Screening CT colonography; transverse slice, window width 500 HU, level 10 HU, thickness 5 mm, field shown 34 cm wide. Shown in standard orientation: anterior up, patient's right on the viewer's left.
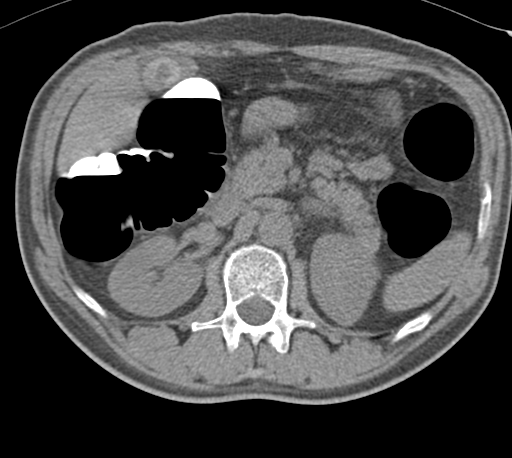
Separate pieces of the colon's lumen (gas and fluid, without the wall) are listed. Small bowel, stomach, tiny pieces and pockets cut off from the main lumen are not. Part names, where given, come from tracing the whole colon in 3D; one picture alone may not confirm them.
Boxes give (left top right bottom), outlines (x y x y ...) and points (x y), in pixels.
Position: prone, as the fluid layers on the front side.
The slice lies about 10 cm above the iliac crests. The open lumen of the colon shows in 3 places.
| Part | Side | Place | Width | Content |
| --- | --- | --- | --- | --- |
| transverse colon running into the hepatic flexure | on the patient's right | outline (187 79 216 88 224 148 198 152 224 158 216 165 223 171 221 181 214 190 201 186 202 204 179 220 171 214 165 225 146 228 138 214 137 227 128 209 118 220 118 233 131 236 112 257 73 252 62 233 66 212 59 183 73 180 67 176 75 163 105 153 115 156 120 175 123 151 145 150 148 164 153 153 172 161 172 149 145 147 138 130 152 120 146 110) | 4.3 cm | 10% of it is fluid, contrast-tagged, about 890 HU, up to 18 mm deep, fluid at (162 79 218 100), (121 149 146 156) and (67 153 119 179) |
| descending colon | on the patient's left | (379 185 449 255) | 3.6 cm | gas-filled, no fluid |
| transverse colon | on the patient's left | (406 111 471 177) | 4.0 cm | gas-filled, no fluid |
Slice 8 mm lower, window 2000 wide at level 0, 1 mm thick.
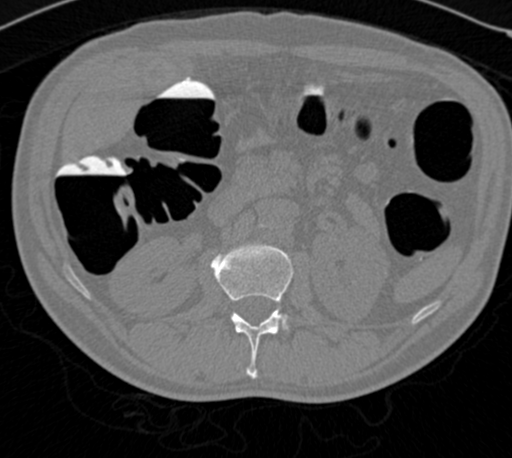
The open lumen of the colon shows in 5 places.
| Part | Side | Place | Width | Content |
| --- | --- | --- | --- | --- |
| hepatic flexure running into the ascending colon | on the patient's right | outline (89 156 118 160 127 176 134 169 126 159 139 162 142 158 151 168 158 164 174 170 184 163 211 165 218 169 220 178 212 190 206 191 179 173 200 194 200 199 193 199 194 208 180 219 172 217 162 200 167 217 164 222 154 216 145 221 126 179 111 199 124 231 128 229 129 218 134 220 136 241 109 271 95 273 85 268 69 243 69 238 73 238 55 188 61 167) | 3.8 cm | about 10% fluid, tagged bright, near 850 HU, up to 14 mm deep, fluid at (56 156 126 177) |
| transverse colon | on the patient's right | (134 79 220 157) | 4.1 cm | fluid fills about 15%, tagged bright, near 880 HU, up to 14 mm deep, fluid at (156 79 213 100) |
| transverse colon | on the patient's left | (298 87 325 134) | 1.7 cm | about 20% fluid, tagged (490 HU), up to 7 mm deep, fluid at (302 87 323 96) |
| descending colon | on the patient's left | (385 194 449 255) | 3.4 cm | gas only |
| transverse colon | on the patient's left | (414 102 471 180) | 3.7 cm | gas only |
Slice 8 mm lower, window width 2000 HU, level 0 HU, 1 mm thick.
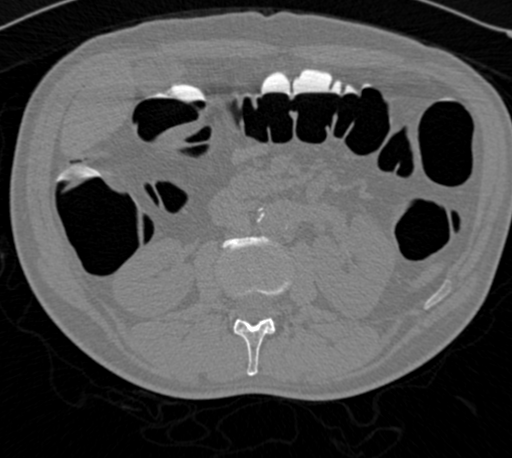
Colon lumen: 9 pieces.
| Part | Side | Place | Width | Content |
| --- | --- | --- | --- | --- |
| ascending colon near the hepatic flexure | on the patient's right | (56 165 137 274) | 4.6 cm | about 10% fluid, tagged (420 HU), up to 12 mm deep, fluid at (57 165 101 182) |
| transverse colon | on the patient's right | outline (179 85 193 86 203 95 204 105 201 107 193 100 183 101 195 110 196 118 169 126 149 140 144 139 138 132 138 122 133 120 135 109 147 100 148 96 165 93 171 87) | 2.4 cm | about 25% fluid, tagged (800 HU), up to 12 mm deep, fluid at (148 85 204 102) |
| ascending colon near the hepatic flexure | on the patient's right | (144 216 152 241) | 0.6 cm | no fluid |
| hepatic flexure | on the patient's right | outline (159 182 169 183 182 191 185 195 186 198 184 202 176 211 170 211 165 206 156 186) | 1.4 cm | no fluid |
| transverse colon | on the patient's right | (187 127 209 141) | 0.7 cm | filled with gas |
| transverse colon | on the patient's left | outline (307 69 328 73 334 81 352 87 358 98 364 84 378 91 386 105 388 129 377 148 359 154 346 143 355 125 353 119 342 135 336 136 336 110 330 125 324 126 325 137 319 142 298 136 296 109 287 111 291 119 288 140 273 141 269 125 265 128 265 141 246 134 244 100 249 99 255 111 258 99 263 97 263 82 269 75 280 72 294 79) | 3.1 cm | 20% of it is fluid, tagged (810 HU), up to 19 mm deep, fluid at (261 69 356 97) |
| transverse colon | on the patient's left | outline (403 129 408 143 408 149 411 154 412 164 411 171 404 176 397 173 401 164 399 161 391 170 382 169 379 166 378 161 382 150 390 139) | 1.6 cm | no fluid |
| descending colon | on the patient's left | (395 200 448 259) | 3.1 cm | gas-filled, no fluid |
| transverse colon | on the patient's left | (419 102 472 185) | 3.4 cm | gas only |